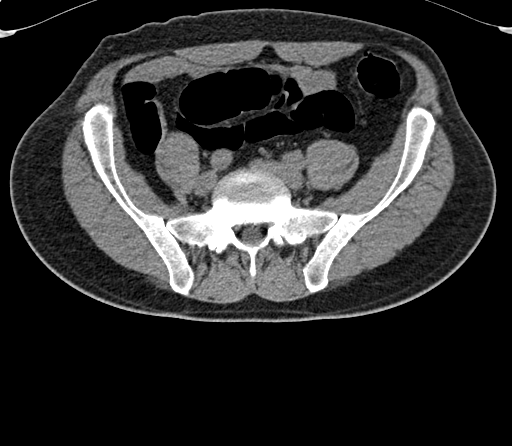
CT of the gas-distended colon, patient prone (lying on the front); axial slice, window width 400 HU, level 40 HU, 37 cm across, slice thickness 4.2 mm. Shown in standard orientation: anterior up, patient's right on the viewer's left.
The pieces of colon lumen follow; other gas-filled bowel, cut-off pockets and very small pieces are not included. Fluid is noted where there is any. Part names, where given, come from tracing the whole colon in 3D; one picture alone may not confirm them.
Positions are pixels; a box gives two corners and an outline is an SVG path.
Height: about 4 cm below the iliac crests. Colon lumen: 2 pieces.
1. Sigmoid colon, near the midline: x1=181 y1=69 x2=269 y2=123; 3.2 cm wide.
2. Sigmoid colon, on the patient's left: outline M374 58L388 62L393 67L397 79L396 88L388 95L384 96L379 93V89L383 81L382 79H375L371 81L368 84L367 89L359 77L361 73V70L359 69L360 64Z; 1.5 cm wide.
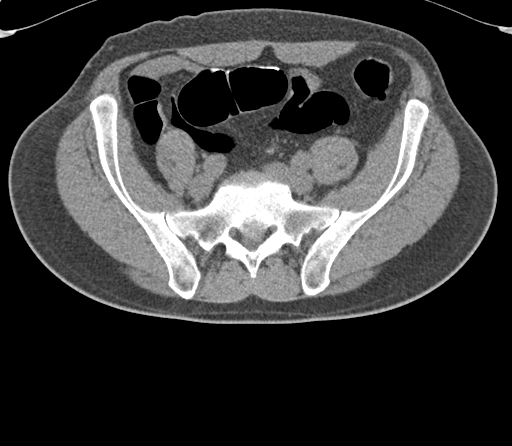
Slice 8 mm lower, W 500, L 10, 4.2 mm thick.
Colon lumen: 3 pieces.
1. Sigmoid colon, on the patient's right: x1=179 y1=71 x2=237 y2=124; 3.4 cm wide.
2. Sigmoid colon, near the midline: x1=230 y1=68 x2=286 y2=109; 2.7 cm wide; gas-filled; some tagged residue lies along the wall.
3. Sigmoid colon, on the patient's left: x1=356 y1=62 x2=387 y2=94; 1.8 cm wide.
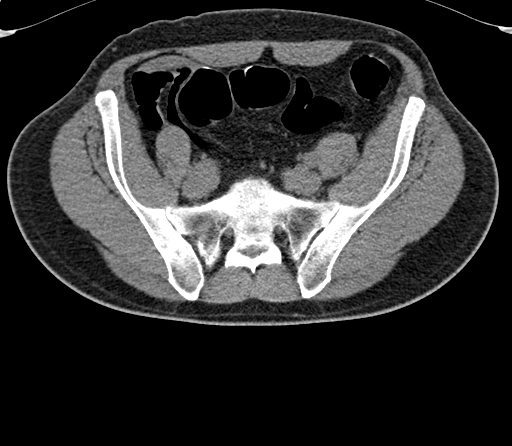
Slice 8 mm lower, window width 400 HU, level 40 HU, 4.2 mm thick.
The open lumen of the colon shows in 3 places.
1. Sigmoid colon, on the patient's right: x1=180 y1=70 x2=230 y2=116; 3.0 cm wide.
2. Sigmoid colon, near the midline: x1=230 y1=67 x2=288 y2=106; 2.6 cm wide.
3. Sigmoid colon, on the patient's left: x1=352 y1=57 x2=386 y2=96; 2.0 cm wide.